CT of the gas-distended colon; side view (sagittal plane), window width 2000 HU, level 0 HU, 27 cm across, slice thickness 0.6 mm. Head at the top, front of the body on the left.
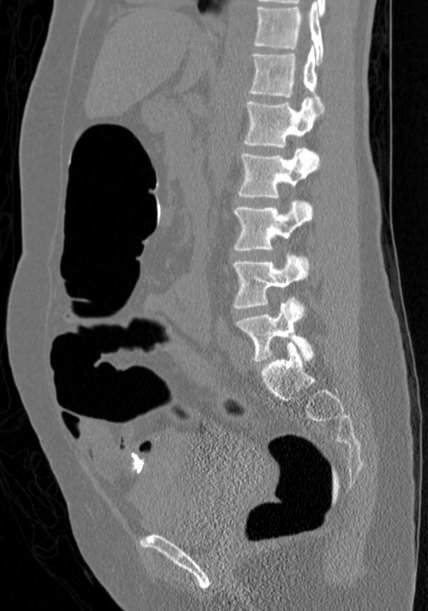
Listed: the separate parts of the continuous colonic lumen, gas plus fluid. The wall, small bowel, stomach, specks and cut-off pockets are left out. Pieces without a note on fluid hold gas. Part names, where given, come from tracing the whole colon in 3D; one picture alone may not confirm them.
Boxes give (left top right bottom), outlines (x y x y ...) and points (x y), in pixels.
Patient supine (lying on the back): fluid settles along the posterior wall.
The plane lies 1 cm left of the midline. The open lumen of the colon shows in 3 places.
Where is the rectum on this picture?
Outline (287 435 308 441 334 467 339 485 335 503 328 506 320 525 310 530 249 539 246 529 252 510 268 503 282 503 276 495 281 468 269 444), 3.7 cm wide, about 5% fluid, tagged (560 HU), up to 6 mm deep, fluid at (330 466 339 507).
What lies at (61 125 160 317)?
Transverse colon running into the hepatic flexure, 5.4 cm wide, a little fluid, tagged bright, near 940 HU, up to 3 mm deep, fluid at (156 205 160 218).
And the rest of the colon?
Sigmoid colon, (51 319 168 421), 3.2 cm wide.